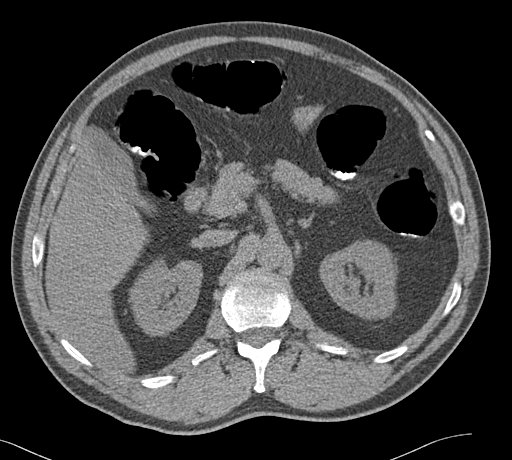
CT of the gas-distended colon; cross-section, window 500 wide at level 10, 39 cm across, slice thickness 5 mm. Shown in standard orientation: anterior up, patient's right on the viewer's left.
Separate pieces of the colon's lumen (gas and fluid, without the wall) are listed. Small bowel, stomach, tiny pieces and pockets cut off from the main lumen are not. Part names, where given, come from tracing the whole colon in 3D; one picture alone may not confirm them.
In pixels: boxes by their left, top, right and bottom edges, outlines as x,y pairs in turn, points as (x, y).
Position: supine (face up), as the fluid layers on the posterior side.
The slice lies about 12 cm above the top of the iliac crests. Colon lumen: 5 pieces.
| Part | Side | Place | Width | Content |
| --- | --- | --- | --- | --- |
| hepatic flexure | on the patient's right | outline (140,92,147,92,148,100,160,96,167,99,171,109,180,112,192,127,199,158,191,171,192,177,178,181,182,185,177,192,150,181,144,163,148,157,155,162,161,157,151,147,142,154,132,149,129,139,121,137,122,117,126,117,131,99) | 3.6 cm | a little fluid, tagged (420 HU), up to 8 mm deep, fluid at (l=132, t=145, r=143, b=154) |
| transverse colon | on the patient's right | (l=178, t=66, r=189, b=86) | 0.9 cm | gas-filled, no fluid |
| transverse colon | near the midline | (l=193, t=62, r=280, b=109) | 3.4 cm | filled with gas |
| transverse colon | on the patient's left | outline (354,107,375,110,383,118,384,128,380,137,370,132,368,134,374,143,373,148,361,162,349,166,350,171,355,173,352,177,341,178,335,174,333,166,322,152,318,130,329,116,341,124,344,120,340,115,342,110) | 3.2 cm | fluid fills about 5%, contrast-tagged, about 620 HU, up to 9 mm deep, fluid at (l=333, t=167, r=355, b=178) |
| descending colon near the left colic (splenic) flexure | on the patient's left | (l=379, t=171, r=435, b=237) | 3.7 cm | under 5% fluid, up to 4 mm deep, fluid at (l=403, t=232, r=416, b=236) |